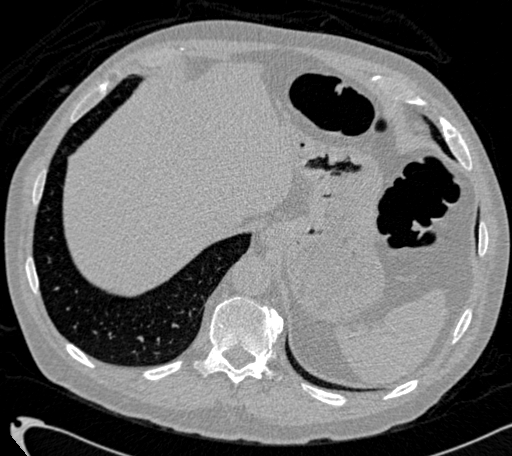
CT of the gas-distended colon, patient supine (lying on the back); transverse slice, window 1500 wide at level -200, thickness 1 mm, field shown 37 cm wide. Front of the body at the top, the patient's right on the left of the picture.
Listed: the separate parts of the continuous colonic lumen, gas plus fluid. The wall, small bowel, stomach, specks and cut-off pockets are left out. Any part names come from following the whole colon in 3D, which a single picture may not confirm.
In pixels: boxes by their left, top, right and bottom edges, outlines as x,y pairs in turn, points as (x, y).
Height: about 17 cm above the top of the iliac crests. Colon lumen: 2 pieces.
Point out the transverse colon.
On the patient's left, (l=290, t=74, r=373, b=135), 2.9 cm wide, filled with gas.
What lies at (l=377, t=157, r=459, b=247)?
Splenic flexure, 3.3 cm wide, gas-filled, no fluid.
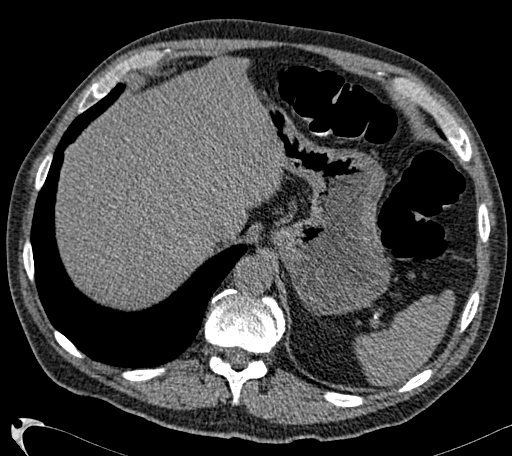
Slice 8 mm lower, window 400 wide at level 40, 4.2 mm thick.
4 separate pieces of colon lumen.
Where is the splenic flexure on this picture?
Descending colon running into the splenic flexure, on the patient's left, (l=380, t=204, r=442, b=256), 2.3 cm wide, filled with gas; on the patient's left, outline (425,152,442,156,463,180,462,189,453,190,456,196,453,201,441,203,438,210,428,214,391,195,411,168,414,159), 3.5 cm wide, no fluid.
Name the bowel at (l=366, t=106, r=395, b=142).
Transverse colon, 1.7 cm wide, gas only.
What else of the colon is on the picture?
Transverse colon, on the patient's left, outline (294,68,318,74,329,72,333,73,335,80,342,79,329,99,331,107,337,104,345,85,348,85,348,93,358,87,370,95,375,105,360,132,355,135,337,134,331,125,325,130,311,129,316,116,303,115,296,109,299,90,294,92,291,101,280,90,285,74), 2.5 cm wide, filled with gas.
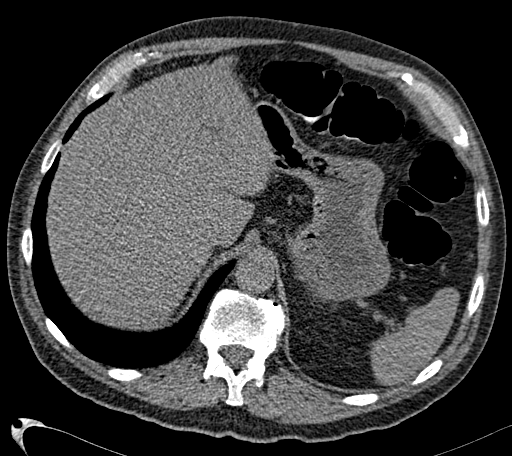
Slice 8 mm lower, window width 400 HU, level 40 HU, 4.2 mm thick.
Colon lumen: 7 pieces.
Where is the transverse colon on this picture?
Near the midline, (l=263, t=64, r=279, b=90), 0.9 cm wide, no fluid; on the patient's left, (l=277, t=62, r=340, b=115), 2.9 cm wide, gas-filled, no fluid; on the patient's left, (l=331, t=83, r=393, b=142), 3.2 cm wide, no fluid; on the patient's left, (l=389, t=114, r=402, b=140), 0.6 cm wide, no fluid.
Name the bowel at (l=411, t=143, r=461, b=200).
Splenic flexure, 2.3 cm wide, filled with gas.
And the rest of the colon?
Descending colon running into the splenic flexure, on the patient's left, outline (395,201,411,210,414,217,426,218,437,224,439,231,449,239,449,249,429,263,420,260,407,262,407,254,404,252,399,256,392,254,389,248,392,239,385,235,385,210,389,203), 3.0 cm wide, gas only.
Splenic flexure, on the patient's left, outline (403,188,410,189,427,201,429,203,429,207,420,209,405,201,400,195,400,191), 0.9 cm wide, filled with gas.